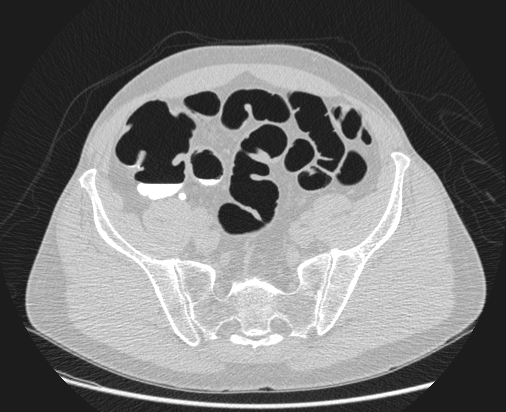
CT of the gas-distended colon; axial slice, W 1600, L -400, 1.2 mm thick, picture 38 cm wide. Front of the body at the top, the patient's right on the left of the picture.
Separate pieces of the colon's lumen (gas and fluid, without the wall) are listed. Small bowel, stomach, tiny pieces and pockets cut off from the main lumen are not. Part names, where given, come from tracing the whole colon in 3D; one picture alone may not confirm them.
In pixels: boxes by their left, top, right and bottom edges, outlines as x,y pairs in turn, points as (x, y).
Position: supine (face up), as the fluid layers on the back side.
The slice lies about 8 cm below the iliac crests. 3 separate pieces of colon lumen.
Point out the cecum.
On the patient's right, outline (151,101,164,102,173,117,184,114,194,124,187,140,187,151,178,152,170,161,172,166,183,162,181,186,176,192,156,199,142,194,135,178,145,169,142,164,147,152,140,149,132,164,120,160,116,153,118,142,133,125,127,123,129,118), 3.3 cm wide, fluid fills about 10%, tagged (1070 HU), up to 14 mm deep, fluid at (l=139, t=181, r=181, b=199).
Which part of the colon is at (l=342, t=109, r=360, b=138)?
Junction of the sigmoid and descending colon, 1.3 cm wide, no fluid.
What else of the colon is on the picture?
Sigmoid colon, near the midline, outline (264,125,281,129,286,137,283,150,272,157,257,146,255,152,244,152,252,160,267,166,267,174,252,172,248,176,254,181,273,183,277,188,276,204,271,218,263,221,258,228,241,233,229,232,219,219,220,208,227,203,263,221,255,208,234,198,230,185,236,155,243,150,241,143), 2.2 cm wide, no fluid.